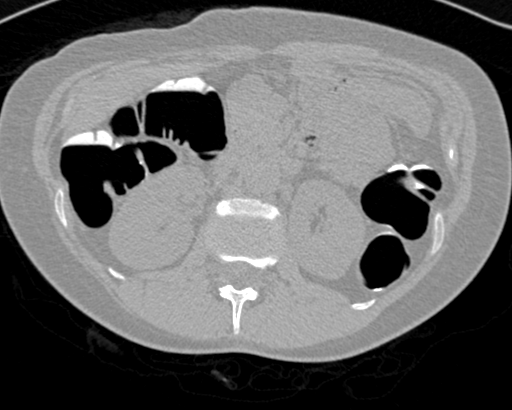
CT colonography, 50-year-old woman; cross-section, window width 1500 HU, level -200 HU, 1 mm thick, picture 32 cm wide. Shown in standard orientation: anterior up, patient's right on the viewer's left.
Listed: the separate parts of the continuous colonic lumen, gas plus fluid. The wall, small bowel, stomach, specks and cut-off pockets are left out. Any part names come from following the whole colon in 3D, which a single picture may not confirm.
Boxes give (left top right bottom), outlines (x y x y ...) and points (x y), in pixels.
Patient prone: fluid settles along the front wall.
Height: about 11 cm above the top of the iliac crests. Colon lumen: 5 pieces.
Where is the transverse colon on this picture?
On the patient's right, (111 108 138 135), 1.5 cm wide, filled with gas; on the patient's right, (145 77 226 159), 3.6 cm wide, 15% of it is fluid, tagged bright, near 540 HU, up to 11 mm deep, fluid at (150 77 214 94); on the patient's left, outline (399 164 406 167 429 166 440 182 439 188 435 189 417 178 413 170 405 170 404 175 396 180 428 206 425 229 416 238 405 237 391 224 371 218 361 202 365 188 375 179 386 175 392 166), 2.8 cm wide, 5% of it is fluid, tagged bright, near 890 HU, up to 6 mm deep, fluid at (388 164 431 173).
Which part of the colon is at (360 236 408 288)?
Descending colon, 2.6 cm wide, gas-filled; some tagged residue lies along the wall.
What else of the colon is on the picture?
Right colic (hepatic) flexure running into the ascending colon, on the patient's right, outline (98 131 108 133 111 141 121 147 157 143 167 147 175 159 151 172 142 150 136 147 133 153 143 169 143 177 131 187 123 182 124 193 120 194 110 180 104 179 102 191 111 201 110 216 99 226 89 226 73 205 70 184 61 169 61 155 70 137), 3.3 cm wide, 10% of it is fluid, tagged (570 HU), up to 13 mm deep, fluid at (63 131 120 150).